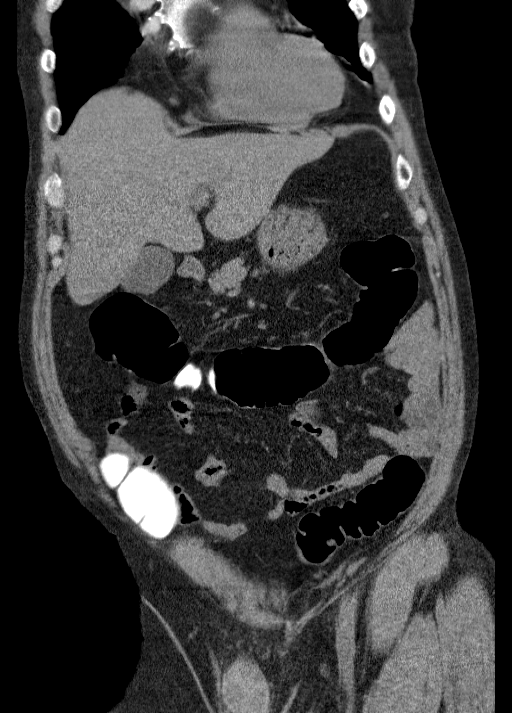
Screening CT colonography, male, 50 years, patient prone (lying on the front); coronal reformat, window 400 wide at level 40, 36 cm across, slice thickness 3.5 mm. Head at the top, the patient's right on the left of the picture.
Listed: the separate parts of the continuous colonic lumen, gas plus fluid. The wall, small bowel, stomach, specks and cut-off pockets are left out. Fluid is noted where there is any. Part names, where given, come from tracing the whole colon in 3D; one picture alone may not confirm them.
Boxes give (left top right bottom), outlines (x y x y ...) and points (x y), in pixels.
6 separate pieces of colon lumen.
1. Transverse colon, on the patient's right: outline (119 294 133 296 158 311 175 331 176 338 155 353 163 354 176 345 183 347 185 359 169 377 140 374 140 365 125 365 114 351 107 357 102 354 92 329 92 317 102 304); 4.0 cm wide.
2. Cecum, on the patient's right: outline (108 454 139 459 172 486 178 509 176 524 167 534 153 537 125 512 117 490 105 482 100 471 101 460); 3.6 cm wide; fluid-filled, almost no gas, tagged (340 HU).
3. Transverse colon, on the patient's right: (176 367 199 387); 1.4 cm wide; fluid-filled, almost no gas, tagged bright, near 910 HU.
4. Transverse colon, across the midline: (215 347 327 406); 3.5 cm wide.
5. Sigmoid colon, on the patient's left: outline (400 457 413 461 422 475 409 504 397 509 385 523 374 517 377 526 371 533 365 533 357 523 354 526 359 534 354 535 338 521 336 527 342 540 339 542 335 535 328 534 324 546 330 551 319 559 306 556 298 541 299 536 305 539 309 533 300 526 303 519 308 515 320 518 325 509 342 510 348 503 357 505 360 493 385 481 385 468); 2.4 cm wide.
6. Splenic flexure running into the transverse colon, on the patient's left: outline (388 236 402 240 412 255 412 262 400 263 386 272 411 273 415 279 413 299 379 349 370 349 363 360 333 360 325 349 326 338 352 322 362 293 370 288 344 268 342 253 352 245 377 243); 3.0 cm wide.